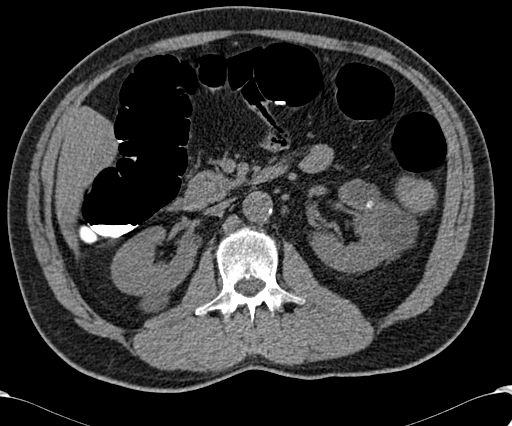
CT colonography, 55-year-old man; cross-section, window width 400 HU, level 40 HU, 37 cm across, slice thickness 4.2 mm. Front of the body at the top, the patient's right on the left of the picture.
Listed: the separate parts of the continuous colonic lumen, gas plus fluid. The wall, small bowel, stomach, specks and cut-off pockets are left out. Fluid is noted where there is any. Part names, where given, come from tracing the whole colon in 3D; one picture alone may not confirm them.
Positions are pixels; a box gives two corners and an outline is an SVG path.
Position: supine, as the fluid layers on the posterior side.
Level: about 8 cm above the iliac crests. Colon lumen: 5 pieces.
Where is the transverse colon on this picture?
Transverse colon running into the hepatic flexure, on the patient's right, outline M166 56L175 59L180 67L185 66L192 80L190 88L181 83L173 87L181 91L178 98H187L190 107L188 115L181 117L188 121L185 143L175 146L185 150L186 160L183 171L175 174L178 188L169 201L134 228L118 236L96 234L89 240L84 207L96 179L108 169H113L118 179L123 178L118 162L125 159L135 164L139 157L121 153L120 145L131 139L116 135L120 110L131 109L121 102L123 86L131 75H140L135 69L143 61Z, 4.0 cm wide, about 5% fluid, tagged (780 HU), up to 14 mm deep, fluid at x1=87 y1=221 x2=137 y2=240; on the patient's left, x1=256 y1=44 x2=318 y2=104, 4.1 cm wide, under 5% fluid, tagged (630 HU), up to 4 mm deep, fluid at x1=273 y1=99 x2=285 y2=104; on the patient's left, x1=338 y1=68 x2=392 y2=116, 3.2 cm wide; on the patient's left, x1=340 y1=65 x2=358 y2=76, 0.4 cm wide.
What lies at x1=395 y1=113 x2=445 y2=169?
Descending colon, 3.1 cm wide.